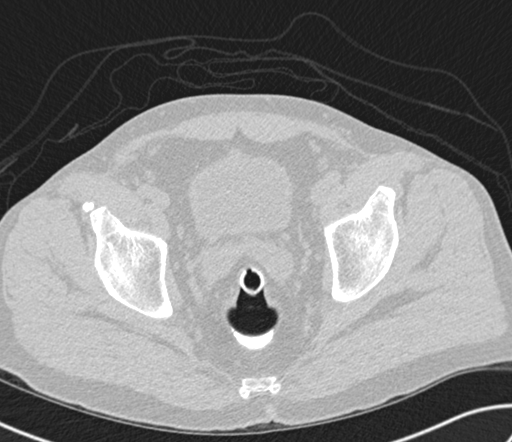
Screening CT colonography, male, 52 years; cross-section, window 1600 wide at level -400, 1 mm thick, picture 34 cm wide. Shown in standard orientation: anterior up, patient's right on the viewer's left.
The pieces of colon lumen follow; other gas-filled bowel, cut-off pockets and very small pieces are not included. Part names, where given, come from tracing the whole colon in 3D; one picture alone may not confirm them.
Boxes give (left top right bottom), outlines (x y x y ...) and points (x y), in pixels.
Position: supine (lying on the back), as the fluid layers on the back side.
Height: about 12 cm below the iliac crests. The open lumen of the colon shows in one place.
| Part | Side | Place | Width | Content |
| --- | --- | --- | --- | --- |
| rectum | near the midline | (229 289 276 348) | 2.7 cm | 25% of it is fluid, tagged bright, near 1010 HU, up to 14 mm deep, fluid at (233 328 272 348) |